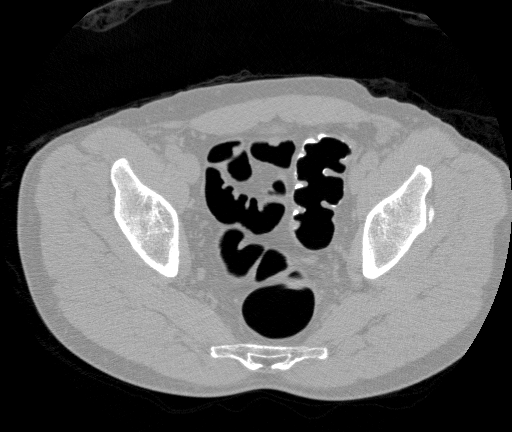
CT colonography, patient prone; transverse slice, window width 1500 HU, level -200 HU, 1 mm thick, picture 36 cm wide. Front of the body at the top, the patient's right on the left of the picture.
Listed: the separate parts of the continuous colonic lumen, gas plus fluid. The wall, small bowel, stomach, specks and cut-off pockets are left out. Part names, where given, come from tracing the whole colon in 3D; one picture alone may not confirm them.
Boxes give (left top right bottom), outlines (x y x y ...) and points (x y), in pixels.
Height: about 12 cm below the iliac crests. The open lumen of the colon shows in 4 places.
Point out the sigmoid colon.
On the patient's left, outline (319 134 335 136 349 151 338 159 344 167 341 172 327 166 321 170 325 177 341 179 342 195 335 203 325 199 319 202 321 207 332 211 333 231 325 246 310 248 296 234 301 221 295 217 307 209 296 202 294 196 296 190 309 184 298 178 298 155 303 153 306 156 304 141), 2.3 cm wide, fluid fills about 5%, contrast-tagged, about 680 HU, fluid at (304 134 329 145).
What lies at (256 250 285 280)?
Rectosigmoid region, 1.5 cm wide, gas only.
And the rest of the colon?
Rectosigmoid region, near the midline, outline (230 230 239 231 242 234 242 237 236 246 237 250 242 250 249 245 257 245 262 248 261 253 243 274 231 272 221 252 221 243 224 235), 1.6 cm wide, filled with gas.
Rectum near the sigmoid colon, near the midline, (243 285 313 337), 3.5 cm wide, no fluid.